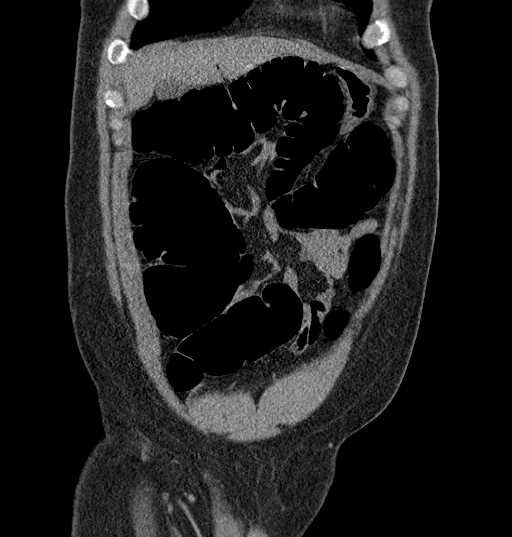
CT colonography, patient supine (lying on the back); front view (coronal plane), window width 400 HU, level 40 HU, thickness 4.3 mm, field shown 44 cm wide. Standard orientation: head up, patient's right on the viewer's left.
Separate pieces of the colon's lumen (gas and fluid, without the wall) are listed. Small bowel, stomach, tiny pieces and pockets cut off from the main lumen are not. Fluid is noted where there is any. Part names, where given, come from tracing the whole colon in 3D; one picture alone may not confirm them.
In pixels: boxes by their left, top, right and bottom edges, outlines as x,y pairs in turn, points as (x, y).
Colon lumen: 8 pieces.
Stretch from the ascending colon to the cecum, on the patient's right, at (l=131, t=160, r=249, b=336): 6.6 cm wide. Transverse colon running into the hepatic flexure, across the midline, at outline (287,58,301,60,304,72,308,64,316,65,323,79,332,79,341,100,330,140,298,166,282,164,297,158,278,148,284,138,300,139,287,128,305,126,299,120,311,112,304,108,287,117,286,97,278,108,276,101,271,104,276,113,270,126,258,130,248,122,252,138,241,150,232,143,220,154,213,143,209,157,201,154,191,162,159,151,150,139,146,151,134,145,137,114,214,87,224,89,239,114,230,87,242,81,252,92,249,74,262,75,265,64): 4.9 cm wide. Sigmoid colon, on the patient's right, at (l=168, t=355, r=200, b=389): 2.3 cm wide. Sigmoid colon, across the midline, at outline (274,284,290,289,301,306,298,328,289,338,254,358,244,357,238,368,224,373,208,372,195,357,179,350,183,342,241,302,258,299,270,315,273,306,263,292): 4.5 cm wide. Transverse colon, on the patient's left, at (l=270, t=173, r=291, b=194): 1.3 cm wide. Transverse colon, on the patient's left, at outline (362,126,378,128,387,141,392,175,386,190,381,192,373,181,370,186,378,195,377,201,367,209,359,206,360,216,342,226,284,225,275,203,289,195,293,204,296,192,307,185,317,190,317,176,330,155,341,144,353,151,349,137): 4.5 cm wide. Sigmoid-descending junction, on the patient's left, at (l=327, t=316, r=341, b=334): 1.2 cm wide. Descending colon, on the patient's left, at (l=351, t=238, r=378, b=287): 2.2 cm wide.